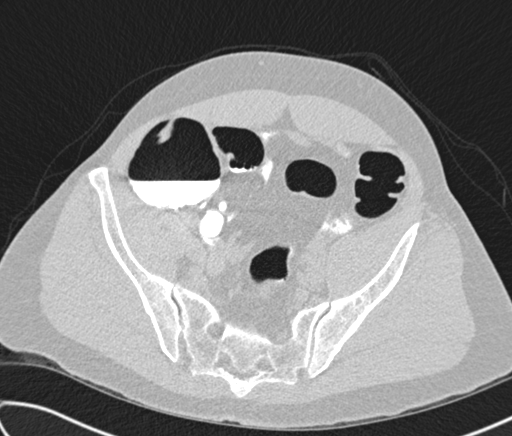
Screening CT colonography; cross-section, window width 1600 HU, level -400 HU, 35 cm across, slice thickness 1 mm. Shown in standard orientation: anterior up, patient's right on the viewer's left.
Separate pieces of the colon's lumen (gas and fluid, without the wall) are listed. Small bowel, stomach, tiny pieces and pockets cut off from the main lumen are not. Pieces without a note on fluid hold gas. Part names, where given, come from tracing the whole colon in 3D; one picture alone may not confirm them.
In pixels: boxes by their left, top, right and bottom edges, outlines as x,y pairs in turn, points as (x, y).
Position: supine (lying on the back), as the fluid layers on the posterior side.
Height: about 8 cm below the iliac crests. 4 separate pieces of colon lumen.
1. Cecum, on the patient's right: (l=129, t=118, r=219, b=208); 4.6 cm wide; 35% of it is fluid, contrast-tagged, about 1110 HU, up to 22 mm deep, fluid at (l=130, t=177, r=219, b=208).
2. Rectosigmoid region, near the midline: (l=250, t=247, r=287, b=279); 1.9 cm wide.
3. Sigmoid colon, on the patient's left: (l=286, t=160, r=335, b=196); 2.2 cm wide.
4. Sigmoid colon near the descending colon, on the patient's left: (l=355, t=152, r=404, b=216); 2.0 cm wide.
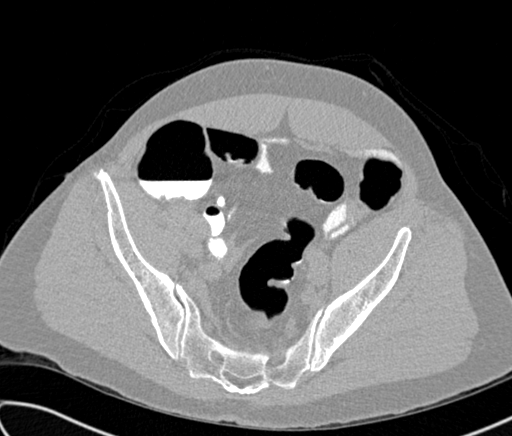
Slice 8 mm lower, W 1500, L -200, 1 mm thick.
4 separate pieces of colon lumen.
1. Cecum, on the patient's right: (l=138, t=121, r=211, b=199); 4.3 cm wide; fluid fills about 25%, tagged bright, near 990 HU, up to 15 mm deep, fluid at (l=139, t=178, r=210, b=199).
2. Rectosigmoid region, near the midline: outline (293,219,309,225,313,236,303,248,300,258,290,263,291,276,271,277,266,281,268,287,282,289,286,295,282,310,268,317,263,309,251,307,244,300,239,279,244,266,263,245,275,240,285,242,291,239,288,223); 2.4 cm wide; gas-filled; some tagged residue lies along the wall.
3. Sigmoid colon, on the patient's left: (l=295, t=160, r=342, b=200); 2.0 cm wide.
4. Sigmoid colon near the descending colon, on the patient's left: (l=360, t=159, r=401, b=209); 2.4 cm wide.
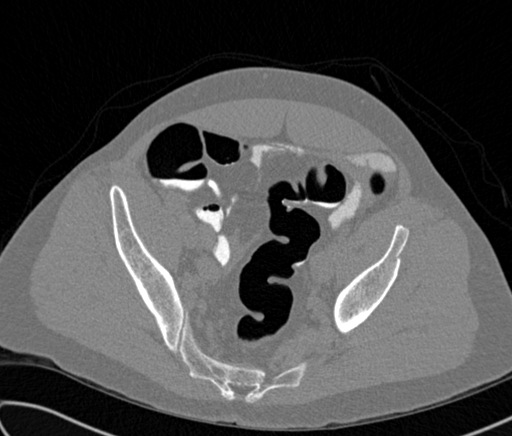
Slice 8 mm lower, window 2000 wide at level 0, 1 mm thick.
Colon lumen: 3 pieces.
1. Cecum, on the patient's right: (l=147, t=123, r=207, b=190); 2.7 cm wide; 15% of it is fluid, tagged (970 HU), up to 10 mm deep, fluid at (l=154, t=177, r=207, b=190).
2. Sigmoid colon near the rectum, near the midline: outline (327,165,338,171,344,181,344,193,336,205,313,203,307,195,280,200,286,212,296,208,312,217,319,230,305,257,290,265,293,271,288,277,271,274,266,278,269,285,287,287,291,293,285,322,273,333,257,338,239,336,238,325,243,317,250,316,257,322,265,317,261,311,247,307,240,297,243,268,262,245,273,240,285,245,290,241,288,236,276,234,270,228,269,190,286,182,297,196,299,184,305,193,311,171,322,189,328,177); 2.3 cm wide; under 5% fluid, tagged (850 HU), up to 5 mm deep, fluid at (l=313, t=201, r=338, b=207).
3. Sigmoid colon near the descending colon, on the patient's left: (l=371, t=175, r=383, b=192); 0.8 cm wide.